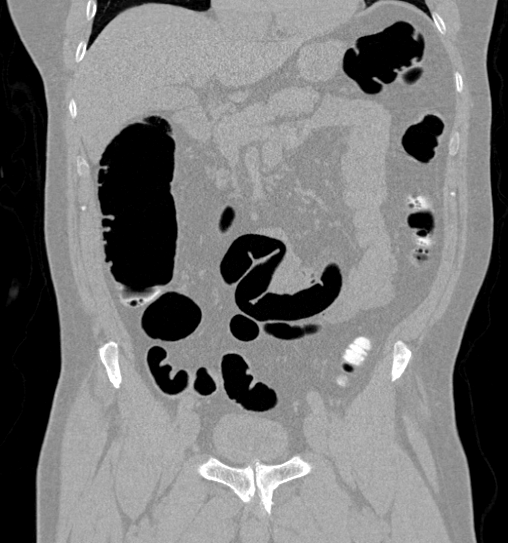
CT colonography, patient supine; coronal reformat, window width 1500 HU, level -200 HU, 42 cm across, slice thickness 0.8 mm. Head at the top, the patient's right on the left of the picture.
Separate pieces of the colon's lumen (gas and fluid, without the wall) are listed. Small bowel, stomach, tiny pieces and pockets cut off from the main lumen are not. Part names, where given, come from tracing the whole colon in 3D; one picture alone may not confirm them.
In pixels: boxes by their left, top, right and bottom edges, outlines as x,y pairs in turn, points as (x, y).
The open lumen of the colon shows in 8 places.
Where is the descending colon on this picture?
On the patient's left, outline (429,115,435,116,443,126,440,134,434,136,436,145,432,148,433,155,425,162,410,154,405,149,402,139,411,126,421,123,424,118), 2.5 cm wide, filled with gas; on the patient's left, (l=408, t=213, r=432, b=231), 1.3 cm wide, gas-filled, no fluid.
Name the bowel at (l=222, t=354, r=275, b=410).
Sigmoid colon near the rectum, 2.0 cm wide, gas-filled, no fluid.
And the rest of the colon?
Ascending colon near the cecum, on the patient's right, (l=98, t=117, r=176, b=305), 5.5 cm wide, a trace of fluid.
Cecum, on the patient's right, (l=142, t=292, r=200, b=340), 3.8 cm wide, gas only.
Left colic (splenic) flexure, on the patient's left, outline (400,21,412,27,410,36,413,40,418,41,419,37,422,39,421,56,419,59,417,56,411,57,408,65,394,67,392,71,396,74,390,82,372,76,371,79,380,85,380,89,374,93,365,92,344,70,345,54,352,49,357,56,360,53,357,47,359,38,382,32), 3.2 cm wide, filled with gas.
Junction of the sigmoid and descending colon, on the patient's left, (l=344, t=337, r=370, b=363), 1.5 cm wide, fluid-filled, almost no gas, tagged (540 HU).
Left colic (splenic) flexure, on the patient's left, (l=406, t=70, r=419, b=80), 0.7 cm wide, no fluid.